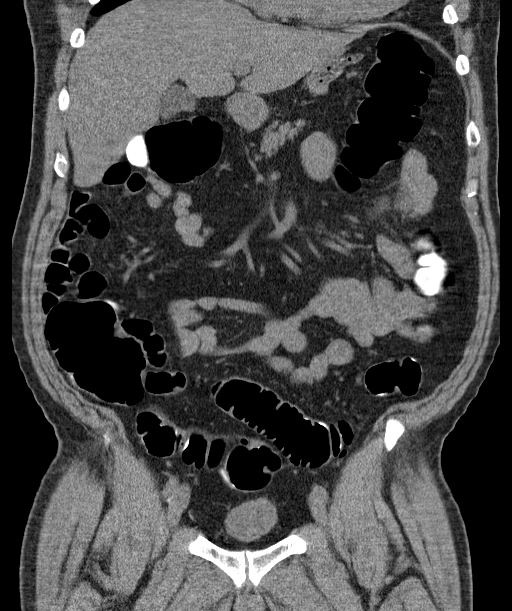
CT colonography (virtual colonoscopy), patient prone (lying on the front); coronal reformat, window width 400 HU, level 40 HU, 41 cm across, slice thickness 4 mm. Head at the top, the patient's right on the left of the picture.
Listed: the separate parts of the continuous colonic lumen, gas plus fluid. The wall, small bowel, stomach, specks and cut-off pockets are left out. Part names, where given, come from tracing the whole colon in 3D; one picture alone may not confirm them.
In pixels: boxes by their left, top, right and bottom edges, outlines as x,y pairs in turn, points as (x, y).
Colon lumen: 15 pieces.
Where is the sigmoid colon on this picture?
On the patient's right, outline (144,413,150,413,156,418,159,421,157,422,159,427,167,427,171,430,173,439,169,453,156,454,150,451,144,437,147,436,153,428,149,426,141,431,139,429,139,420,141,415), 1.9 cm wide, gas-filled, no fluid; on the patient's right, (l=184, t=438, r=204, b=464), 1.3 cm wide, gas-filled, no fluid; on the patient's right, (l=210, t=445, r=219, b=460), 0.5 cm wide, no fluid; near the midline, outline (231,381,255,385,259,394,264,391,271,393,277,401,272,409,273,415,287,404,312,428,316,424,322,426,327,456,314,464,310,459,303,463,300,456,296,463,291,460,292,452,285,453,285,446,277,444,276,435,268,436,264,426,258,430,258,423,252,426,246,415,236,415,234,401,227,408,219,404,220,393), 2.6 cm wide, no fluid; near the midline, outline (261,447,278,458,278,466,273,467,265,461,260,468,260,475,266,480,263,484,250,488,237,486,231,475,230,457,238,450,251,452), 2.4 cm wide, no fluid; on the patient's left, (l=332, t=427, r=338, b=453), 0.4 cm wide, gas only; on the patient's left, (l=341, t=424, r=351, b=439), 0.6 cm wide, filled with gas.
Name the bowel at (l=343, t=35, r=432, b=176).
Splenic flexure running into the transverse colon, 3.8 cm wide, filled with gas.
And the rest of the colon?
Cecum near the ascending colon, on the patient's right, outline (94,303,106,305,113,312,108,313,113,321,108,339,131,340,141,353,141,394,134,402,127,396,121,401,106,398,81,385,77,372,61,363,57,354,61,347,53,347,46,335,49,317,57,306), 4.4 cm wide, filled with gas.
Transverse colon near the hepatic flexure, on the patient's right, (l=127, t=136, r=147, b=166), 1.5 cm wide, fluid-filled, almost no gas, tagged bright, near 930 HU.
Transverse colon near the hepatic flexure, on the patient's right, (l=148, t=118, r=220, b=180), 3.6 cm wide, no fluid.
Transverse colon, on the patient's left, (l=339, t=171, r=356, b=188), 1.0 cm wide, gas only.
Sigmoid-descending junction, on the patient's left, (l=366, t=359, r=419, b=393), 2.1 cm wide, gas-filled, no fluid.
Descending colon, on the patient's left, (l=413, t=236, r=438, b=249), 1.1 cm wide, 75% of it is fluid, contrast-tagged, about 510 HU, fluid at (l=413, t=238, r=437, b=247).
Descending colon, on the patient's left, (l=415, t=253, r=449, b=294), 2.2 cm wide, fluid-filled, almost no gas, tagged (720 HU).